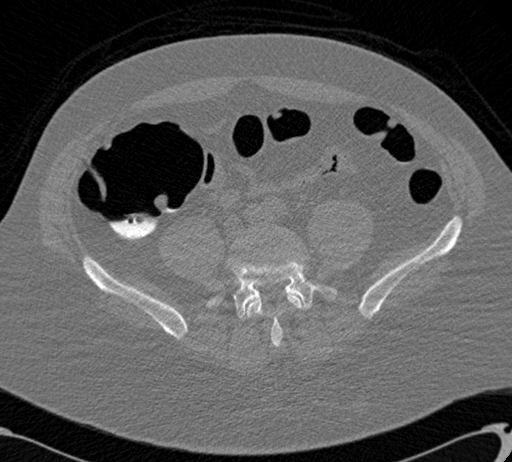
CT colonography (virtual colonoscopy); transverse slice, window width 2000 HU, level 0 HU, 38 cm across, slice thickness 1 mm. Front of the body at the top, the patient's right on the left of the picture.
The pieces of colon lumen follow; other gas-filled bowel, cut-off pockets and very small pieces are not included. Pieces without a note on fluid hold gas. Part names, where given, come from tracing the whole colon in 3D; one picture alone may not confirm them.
In pixels: boxes by their left, top, right and bottom edges, outlines as x,y pairs in turn, points as (x, y).
The fluid lies against the back wall of the bowel, so the patient is supine (face up).
Level: about 2 cm below the iliac crests. Colon lumen: 5 pieces.
Cecum near the ascending colon, on the patient's right, at outline (163,122,177,125,179,131,199,145,203,158,200,176,173,212,166,210,169,198,165,191,154,197,152,203,159,214,154,216,151,230,153,215,148,211,123,213,120,220,126,223,126,236,122,237,111,225,113,217,91,209,81,200,80,179,87,171,97,184,99,199,105,202,106,182,92,163,97,151,108,150,116,136,142,123): 5.2 cm wide, about 5% fluid, tagged bright, near 840 HU, up to 15 mm deep, fluid at (l=166, t=206, r=177, b=212), (l=150, t=216, r=155, b=229) and (l=111, t=219, r=126, b=238). Sigmoid colon, near the midline, at (l=233, t=115, r=262, b=156): 2.2 cm wide. Sigmoid colon, near the midline, at (l=267, t=109, r=309, b=140): 1.9 cm wide. Sigmoid colon near the descending colon, on the patient's left, at outline (367,107,381,111,388,117,385,123,387,128,393,129,399,124,411,136,414,154,410,159,397,159,388,149,382,146,381,143,389,131,385,128,367,134,356,126,354,122,356,112): 1.9 cm wide. Junction of the sigmoid and descending colon, on the patient's left, at (l=410, t=170, r=440, b=202): 2.1 cm wide.